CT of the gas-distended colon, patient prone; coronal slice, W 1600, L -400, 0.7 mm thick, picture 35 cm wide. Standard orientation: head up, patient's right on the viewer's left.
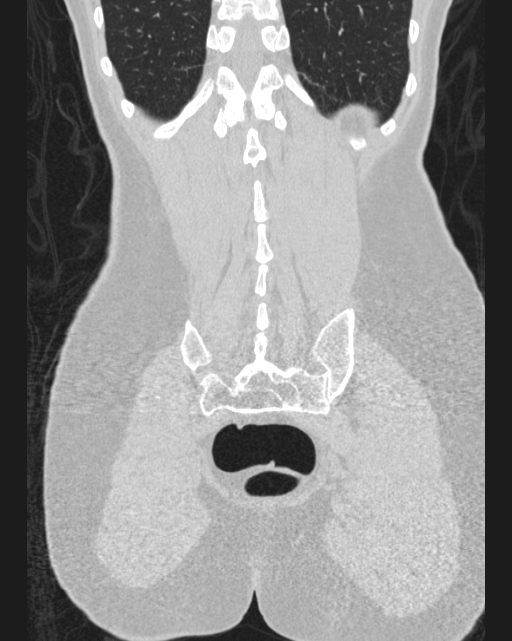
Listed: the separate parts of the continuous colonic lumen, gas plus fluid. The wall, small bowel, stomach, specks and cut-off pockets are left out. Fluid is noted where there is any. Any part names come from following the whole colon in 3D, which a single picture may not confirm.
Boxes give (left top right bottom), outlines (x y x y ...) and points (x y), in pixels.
2 separate pieces of colon lumen.
| Part | Side | Place | Width |
| --- | --- | --- | --- |
| upper rectum or lowest sigmoid colon | near the midline | (213 425 314 474) | 2.8 cm |
| rectum | near the midline | (246 472 296 495) | 1.6 cm |